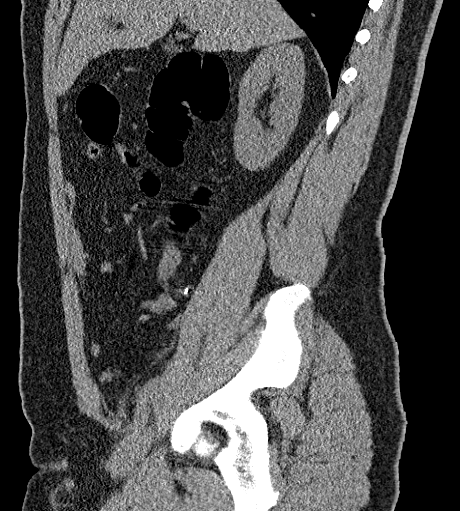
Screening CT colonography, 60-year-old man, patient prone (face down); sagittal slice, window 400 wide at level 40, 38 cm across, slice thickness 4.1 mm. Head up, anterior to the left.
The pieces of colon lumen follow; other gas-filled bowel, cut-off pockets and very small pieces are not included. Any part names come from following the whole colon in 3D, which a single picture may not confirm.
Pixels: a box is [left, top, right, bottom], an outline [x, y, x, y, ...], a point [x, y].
The plane lies 6 cm right of the midline. 3 separate pieces of colon lumen.
1. Transverse colon: [77, 86, 117, 142]; 2.8 cm wide; gas only.
2. Transverse colon running into the hepatic flexure: outline [184, 53, 199, 57, 199, 71, 203, 70, 207, 57, 212, 55, 220, 60, 227, 73, 227, 99, 220, 114, 208, 119, 202, 117, 203, 108, 199, 107, 196, 114, 187, 99, 179, 100, 190, 123, 181, 126, 186, 130, 184, 138, 175, 138, 181, 143, 181, 157, 171, 162, 150, 148, 148, 136, 156, 131, 150, 127, 146, 111, 158, 109, 150, 102, 156, 77, 161, 71, 168, 71, 172, 60]; 3.3 cm wide; gas-filled, no fluid.
3. Ascending colon: [176, 207, 195, 220]; 1.0 cm wide; gas-filled, no fluid.